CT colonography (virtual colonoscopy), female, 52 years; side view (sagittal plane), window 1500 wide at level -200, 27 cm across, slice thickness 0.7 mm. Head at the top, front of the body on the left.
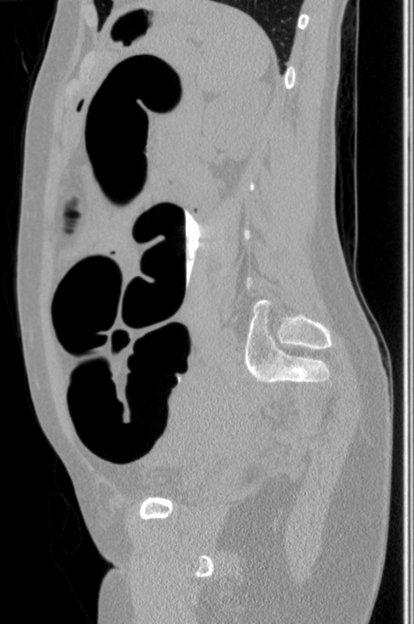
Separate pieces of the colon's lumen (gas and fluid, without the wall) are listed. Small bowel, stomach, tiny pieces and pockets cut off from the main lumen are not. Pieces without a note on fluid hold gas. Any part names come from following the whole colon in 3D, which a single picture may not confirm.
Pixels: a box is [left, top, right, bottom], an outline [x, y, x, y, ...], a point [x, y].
Patient supine (lying on the back): fluid settles along the posterior wall.
The plane lies 5 cm left of the midline. 4 separate pieces of colon lumen.
Transverse colon at [52, 255, 120, 354]: 4.1 cm wide. Sigmoid colon at outline [173, 322, 185, 328, 188, 352, 186, 369, 173, 373, 176, 382, 166, 398, 162, 432, 138, 458, 126, 462, 102, 458, 82, 441, 72, 419, 68, 389, 73, 371, 88, 361, 105, 361, 115, 397, 122, 405, 121, 421, 129, 423, 131, 410, 126, 388, 131, 372, 128, 360, 134, 354, 134, 345, 147, 333]: 3.3 cm wide. Left colic (splenic) flexure running into the transverse colon at outline [142, 55, 156, 57, 172, 69, 179, 81, 179, 96, 166, 111, 152, 110, 141, 99, 135, 100, 147, 119, 142, 151, 145, 175, 136, 194, 125, 202, 116, 202, 95, 175, 86, 146, 87, 116, 94, 96, 112, 69, 130, 57]: 4.0 cm wide. Sigmoid colon at outline [161, 203, 186, 210, 198, 227, 198, 246, 188, 287, 174, 313, 135, 327, 127, 324, 122, 315, 126, 289, 136, 277, 148, 283, 155, 281, 141, 269, 141, 260, 148, 249, 166, 237, 158, 234, 137, 241, 133, 230, 143, 213]: 3.0 cm wide, about 10% fluid, tagged (880 HU), up to 11 mm deep, fluid at [183, 212, 199, 287].